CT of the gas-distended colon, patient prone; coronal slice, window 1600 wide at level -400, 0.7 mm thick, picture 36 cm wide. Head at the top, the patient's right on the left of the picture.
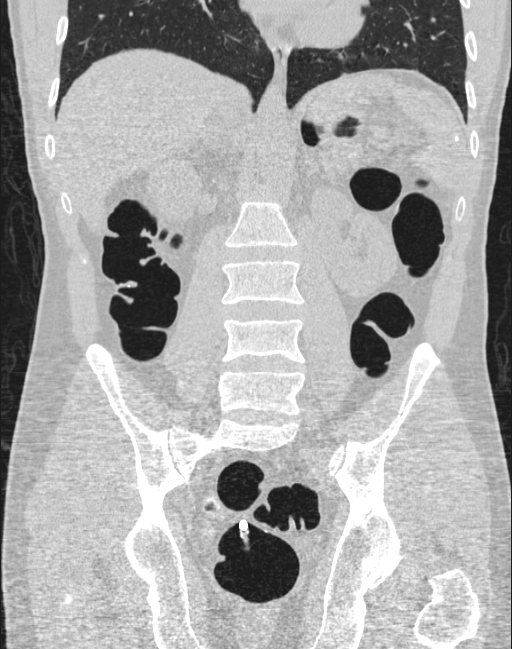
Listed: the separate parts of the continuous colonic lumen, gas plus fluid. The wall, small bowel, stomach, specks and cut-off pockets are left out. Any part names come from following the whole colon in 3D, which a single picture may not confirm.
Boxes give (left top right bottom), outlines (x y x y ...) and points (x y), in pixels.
The open lumen of the colon shows in 7 places.
1. Stretch from the right colic (hepatic) flexure to the upper cecum or lowest ascending colon, on the patient's right: outline (125 200 136 201 156 227 153 235 145 227 139 232 140 237 149 239 146 246 154 251 140 258 139 265 143 267 159 258 159 265 166 264 179 282 178 292 172 296 176 302 173 321 167 326 140 327 165 334 160 352 146 360 126 353 121 330 110 313 113 296 128 304 134 301 120 288 134 288 138 283 134 279 117 283 104 273 102 266 104 238 120 236 109 228 109 216); 2.8 cm wide; gas only.
2. Rectum, near the midline: (215 523 298 601); 3.8 cm wide; gas, with bright residue at its wall.
3. Rectosigmoid region, near the midline: (218 461 262 510); 2.7 cm wide; gas only.
4. Sigmoid colon, near the midline: outline (294 484 300 484 316 494 319 518 313 528 306 528 305 520 300 516 298 529 292 514 287 516 287 528 284 530 279 528 280 524 272 527 269 523 256 518 254 513 260 506 264 506 268 513 271 511 268 497 272 490 283 486 290 489); 2.0 cm wide; gas-filled, no fluid.
5. Descending colon, on the patient's left: (350 168 400 210); 2.9 cm wide; gas only.
6. Descending colon near the sigmoid colon, on the patient's left: outline (383 293 398 296 410 312 413 322 408 324 404 333 396 337 389 336 372 319 367 318 361 322 371 327 386 343 389 353 388 360 383 363 386 369 377 376 371 376 367 373 368 367 359 366 352 357 351 333 353 324 366 304); 2.4 cm wide; filled with gas.
7. Descending colon, on the patient's left: (392 193 443 276); 3.5 cm wide; gas only.